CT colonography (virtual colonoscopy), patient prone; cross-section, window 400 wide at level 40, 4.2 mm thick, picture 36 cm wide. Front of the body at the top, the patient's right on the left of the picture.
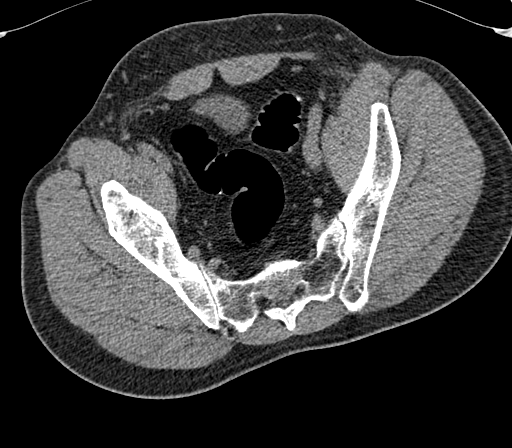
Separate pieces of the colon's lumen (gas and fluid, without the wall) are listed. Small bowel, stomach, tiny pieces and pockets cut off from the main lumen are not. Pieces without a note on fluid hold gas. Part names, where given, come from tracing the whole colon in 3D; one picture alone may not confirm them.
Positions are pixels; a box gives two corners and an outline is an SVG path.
Height: about 10 cm below the iliac crests. The open lumen of the colon shows in 3 places.
1. Colonic loop, on the patient's right: outline M188 129L199 130L203 135V139L208 141L214 150V154L206 161L196 176L176 142L178 135Z; 1.9 cm wide.
2. Colonic loop, near the midline: outline M237 150L264 160L281 185L278 212L267 226L252 236H243L233 217L236 200L250 188L240 184L237 189L226 192L220 184L217 190H210L199 181L218 157L227 158Z; 2.8 cm wide.
3. Colonic loop, near the midline: x1=253 y1=97 x2=298 y2=149; 2.1 cm wide.